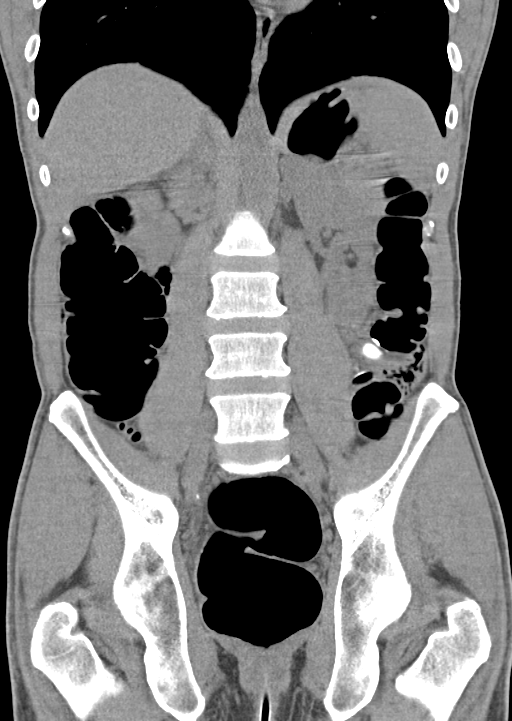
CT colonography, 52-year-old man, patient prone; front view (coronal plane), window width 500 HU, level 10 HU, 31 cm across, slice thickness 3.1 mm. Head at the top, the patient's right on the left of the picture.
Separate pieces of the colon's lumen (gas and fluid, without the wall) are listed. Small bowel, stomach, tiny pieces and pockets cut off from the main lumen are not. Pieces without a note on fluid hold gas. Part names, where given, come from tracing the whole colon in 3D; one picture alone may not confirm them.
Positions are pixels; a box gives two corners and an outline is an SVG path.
Colon lumen: 9 pieces.
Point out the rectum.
Near the midline, x1=199 y1=533 x2=320 y2=644, 5.0 cm wide.
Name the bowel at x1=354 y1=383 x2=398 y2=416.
Junction of the sigmoid and descending colon, 1.4 cm wide.
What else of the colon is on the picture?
Ascending colon near the cecum, on the patient's right, outline M81 209L92 210L107 229L113 254L120 248L132 254L136 269L120 283L129 284L144 274L156 284L160 291L157 295L163 299L161 315L141 316L143 322L162 319L165 335L158 346L146 344L154 352L144 356L142 363L149 366L155 362L156 367L137 410L126 418L100 414L88 398L110 396L102 390L77 385L70 371L74 357L68 339L74 335L68 331V321L79 312L67 308L76 299L64 291L61 271L63 253L81 242L71 223L72 215Z, 4.5 cm wide.
Ascending colon, on the patient's right, outline M105 201H112L115 203L121 201L123 203L125 209V214L123 217L126 219L123 218L121 220L118 224L119 228L112 226L110 222L105 218L103 213L98 209V203Z, 1.2 cm wide.
Sigmoid colon near the rectum, near the midline, x1=210 y1=478 x2=320 y2=560, 3.2 cm wide.
Junction of the sigmoid and descending colon, on the patient's left, x1=360 y1=421 x2=385 y2=436, 0.9 cm wide.
Descending colon, on the patient's left, outline M383 219L420 223L418 248L426 265L421 283L428 286V304L427 307L421 303L414 305V315L425 316V321H419L416 326L424 330L421 337L407 339L411 347L400 350L384 346L368 352L365 347L373 343L372 330L378 322L386 325L389 319L399 321L405 316L401 307L393 304L384 308L378 298L380 287L388 285L377 270L378 258L385 249L379 236Z, 2.7 cm wide, a little fluid, contrast-tagged, about 630 HU, fluid at x1=365 y1=338 x2=383 y2=352.
Descending colon, on the patient's left, x1=387 y1=193 x2=426 y2=214, 1.2 cm wide.
Descending colon, on the patient's left, x1=388 y1=183 x2=407 y2=193, 0.6 cm wide.